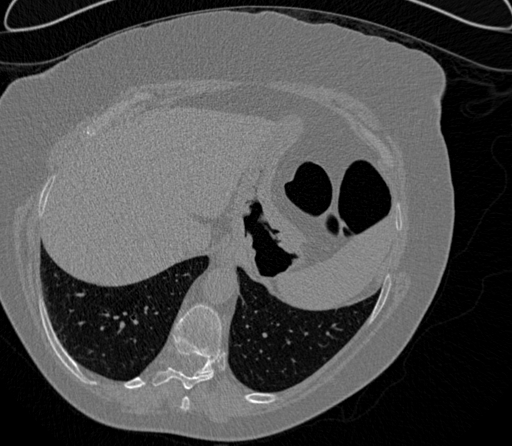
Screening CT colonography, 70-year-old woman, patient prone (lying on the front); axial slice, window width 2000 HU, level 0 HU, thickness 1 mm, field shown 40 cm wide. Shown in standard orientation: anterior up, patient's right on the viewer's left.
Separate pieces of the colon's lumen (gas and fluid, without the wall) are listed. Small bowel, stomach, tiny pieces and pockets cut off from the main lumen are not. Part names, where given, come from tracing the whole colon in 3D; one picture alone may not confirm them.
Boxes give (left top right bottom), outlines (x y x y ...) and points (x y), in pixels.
Level: about 17 cm above the top of the iliac crests. Colon lumen: 3 pieces.
1. Loop of colon, on the patient's left: (285 162 331 215); 3.2 cm wide; no fluid.
2. Loop of colon, on the patient's left: (327 217 337 232); 0.8 cm wide; gas-filled, no fluid.
3. Loop of colon, on the patient's left: (339 161 390 233); 3.9 cm wide; no fluid.
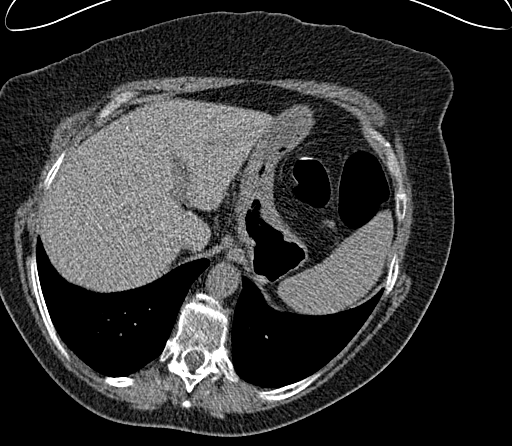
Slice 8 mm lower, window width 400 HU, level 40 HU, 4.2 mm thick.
The open lumen of the colon shows in 2 places.
1. Loop of colon, on the patient's left: (294 160 328 204); 2.1 cm wide; no fluid.
2. Loop of colon, on the patient's left: (340 153 387 226); 3.5 cm wide; no fluid.
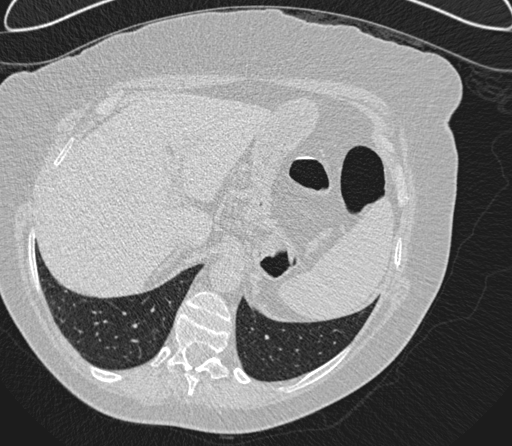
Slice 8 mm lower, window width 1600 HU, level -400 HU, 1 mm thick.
The open lumen of the colon shows in 2 places.
1. Loop of colon, on the patient's left: (290 160 328 189); 2.1 cm wide; gas, with bright residue at its wall.
2. Loop of colon, on the patient's left: (341 146 384 212); 3.4 cm wide; no fluid.